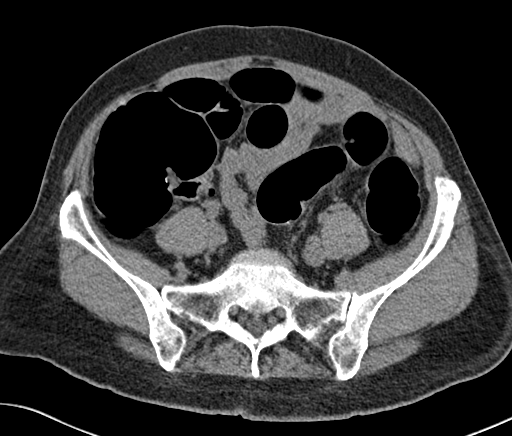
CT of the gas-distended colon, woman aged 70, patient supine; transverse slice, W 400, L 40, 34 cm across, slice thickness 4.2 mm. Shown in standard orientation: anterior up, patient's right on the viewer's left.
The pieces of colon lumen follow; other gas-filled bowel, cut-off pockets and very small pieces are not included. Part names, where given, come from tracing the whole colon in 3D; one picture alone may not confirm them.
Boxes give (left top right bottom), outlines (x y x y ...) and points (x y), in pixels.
The slice lies about 4 cm below the top of the iliac crests. Colon lumen: 5 pieces.
Cecum near the ascending colon, on the patient's right, at (95 93 215 226): 4.5 cm wide, no fluid. Ascending colon near the cecum, on the patient's right, at (110 224 131 234): 0.5 cm wide, no fluid. Sigmoid colon, on the patient's left, at outline (322 149 337 149 344 157 342 167 310 196 296 196 299 211 294 217 279 221 265 217 258 205 258 194 264 182 287 164): 2.6 cm wide, filled with gas. Sigmoid colon, on the patient's left, at (345 114 385 161): 1.9 cm wide, gas-filled, no fluid. Sigmoid-descending junction, on the patient's left, at (368 161 417 229): 3.0 cm wide, no fluid.
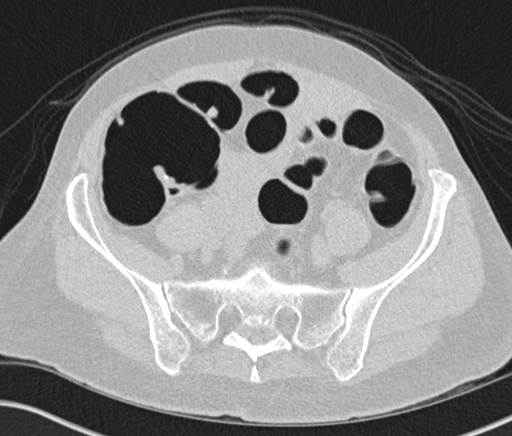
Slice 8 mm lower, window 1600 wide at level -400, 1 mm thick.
6 separate pieces of colon lumen.
Cecum near the ascending colon, on the patient's right, at (103 92 219 224): 4.6 cm wide, gas-filled, no fluid. Sigmoid colon, near the midline, at (259 179 306 223): 2.5 cm wide, gas only. Sigmoid colon, on the patient's left, at outline (313 159 323 162 323 166 320 173 311 174 311 184 309 187 306 188 295 183 285 174 288 169 298 165 304 166 309 160): 1.3 cm wide, gas-filled, no fluid. Sigmoid colon, on the patient's left, at (319 120 334 135): 0.9 cm wide, gas only. Sigmoid colon, on the patient's left, at (343 110 382 148): 2.3 cm wide, no fluid. Sigmoid-descending junction, on the patient's left, at (365 163 414 225): 2.2 cm wide, filled with gas.
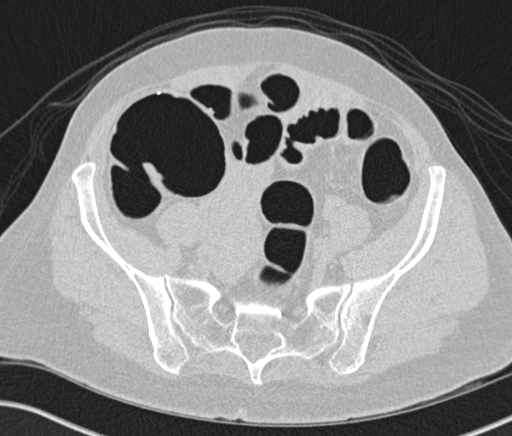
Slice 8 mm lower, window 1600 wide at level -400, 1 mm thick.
The open lumen of the colon shows in 7 places.
Cecum near the ascending colon, on the patient's right, at (111 94 224 217): 4.8 cm wide, no fluid. Sigmoid colon, near the midline, at (261 181 312 225): 2.7 cm wide, gas only. Rectosigmoid region, near the midline, at (262 267 289 280): 0.8 cm wide, filled with gas. Sigmoid colon near the rectum, near the midline, at (265 228 304 272): 2.4 cm wide, gas-filled, no fluid. Sigmoid colon, on the patient's left, at outline (320 109 325 112 330 109 337 111 336 132 327 137 316 134 313 137 313 142 292 140 291 146 300 153 301 158 297 162 288 161 282 155 288 147 286 140 290 138 288 127 297 124 303 117 307 118 311 111 317 113): 1.6 cm wide, gas only. Sigmoid colon, on the patient's left, at (347 109 371 138): 1.6 cm wide, gas only. Sigmoid-descending junction, on the patient's left, at (362 139 409 201): 2.9 cm wide, no fluid.